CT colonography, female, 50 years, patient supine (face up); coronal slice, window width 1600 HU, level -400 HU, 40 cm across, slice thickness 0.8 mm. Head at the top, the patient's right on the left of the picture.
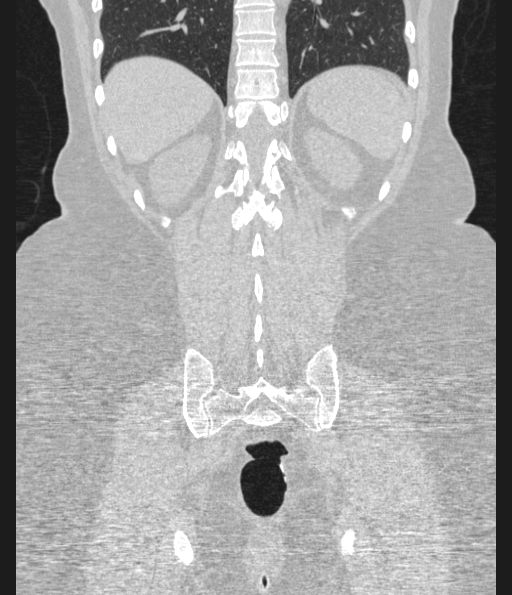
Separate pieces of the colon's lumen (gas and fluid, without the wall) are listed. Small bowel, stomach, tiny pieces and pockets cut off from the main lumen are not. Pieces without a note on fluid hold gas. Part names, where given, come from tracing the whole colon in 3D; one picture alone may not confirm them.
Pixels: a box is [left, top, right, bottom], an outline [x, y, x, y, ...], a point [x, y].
Colon lumen: one piece.
1. Rectum, near the midline: [241, 441, 286, 515]; 3.3 cm wide.